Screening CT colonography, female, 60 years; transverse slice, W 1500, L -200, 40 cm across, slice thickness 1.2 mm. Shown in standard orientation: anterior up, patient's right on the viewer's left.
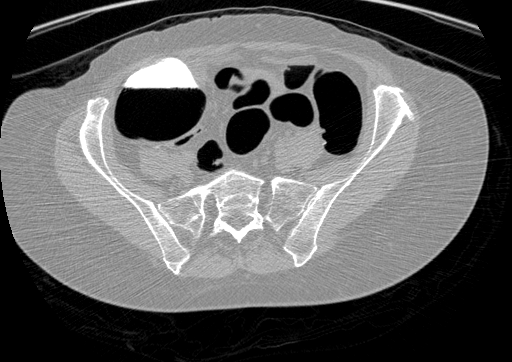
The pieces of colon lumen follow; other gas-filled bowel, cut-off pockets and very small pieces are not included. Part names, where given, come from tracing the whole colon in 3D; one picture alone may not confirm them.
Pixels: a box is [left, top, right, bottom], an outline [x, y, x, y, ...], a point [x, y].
The fluid lies against the anterior wall of the bowel, so the patient is prone.
Height: about 5 cm below the top of the iliac crests. The open lumen of the colon shows in 4 places.
1. Cecum near the ascending colon, on the patient's right: [115, 58, 204, 140]; 6.0 cm wide; about 30% fluid, contrast-tagged, about 1050 HU, up to 26 mm deep, fluid at [123, 58, 200, 90].
2. Sigmoid colon, near the midline: [226, 109, 268, 153]; 2.8 cm wide; gas-filled, no fluid.
3. Sigmoid colon, on the patient's left: [270, 94, 312, 126]; 2.2 cm wide; no fluid.
4. Junction of the sigmoid and descending colon, on the patient's left: [313, 72, 361, 154]; 3.3 cm wide; gas only.
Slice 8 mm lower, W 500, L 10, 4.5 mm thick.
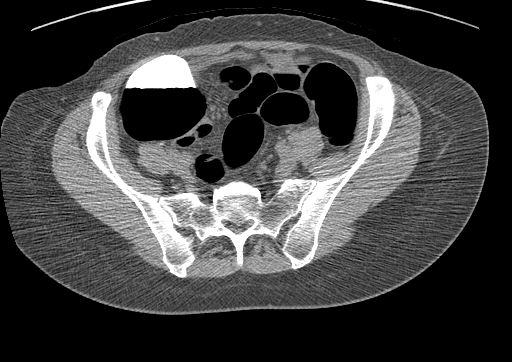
The open lumen of the colon shows in 4 places.
1. Cecum, on the patient's right: [124, 55, 204, 139]; 5.7 cm wide; 35% of it is fluid, tagged (1060 HU), up to 28 mm deep, fluid at [125, 55, 196, 90].
2. Sigmoid colon, near the midline: [223, 116, 262, 164]; 2.8 cm wide; no fluid.
3. Sigmoid colon, on the patient's left: [262, 94, 307, 124]; 2.3 cm wide; gas-filled, no fluid.
4. Junction of the sigmoid and descending colon, on the patient's left: [305, 64, 355, 142]; 3.1 cm wide; gas-filled, no fluid.
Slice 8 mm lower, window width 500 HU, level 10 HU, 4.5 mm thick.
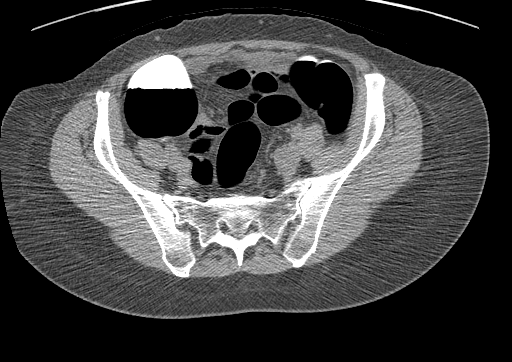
4 separate pieces of colon lumen.
1. Cecum, on the patient's right: [125, 54, 196, 136]; 5.2 cm wide; 35% of it is fluid, tagged (980 HU), up to 30 mm deep, fluid at [128, 54, 192, 91].
2. Sigmoid colon, near the midline: [218, 124, 259, 183]; 2.8 cm wide; filled with gas.
3. Sigmoid colon, near the midline: [258, 96, 298, 124]; 2.2 cm wide; no fluid.
4. Sigmoid colon near the descending colon, on the patient's left: outline [304, 57, 315, 60, 311, 71, 317, 69, 321, 61, 327, 61, 346, 75, 350, 85, 350, 103, 348, 114, 340, 128, 331, 128, 327, 119, 320, 115, 327, 106, 325, 101, 320, 100, 313, 107, 296, 88, 293, 70]; 2.9 cm wide; under 5% fluid, contrast-tagged, about 600 HU, up to 5 mm deep, fluid at [301, 57, 315, 62].